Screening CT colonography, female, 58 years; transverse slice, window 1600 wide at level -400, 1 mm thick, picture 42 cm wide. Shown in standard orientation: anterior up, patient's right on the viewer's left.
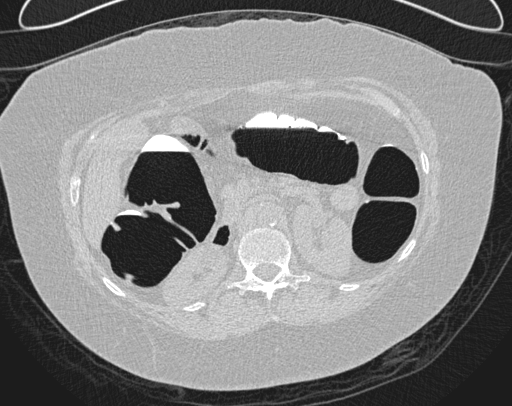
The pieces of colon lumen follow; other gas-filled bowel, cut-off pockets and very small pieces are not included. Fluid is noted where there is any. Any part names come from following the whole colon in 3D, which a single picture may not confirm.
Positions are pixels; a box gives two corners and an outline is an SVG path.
The fluid lies against the front wall of the bowel, so the patient is prone.
Level: about 12 cm above the iliac crests. Colon lumen: 5 pieces.
1. Colon, on the patient's right: outline M125 211H136L142 218L149 216L147 212L158 214L194 242L188 247L176 236L172 237L185 250L166 275L153 285H139L133 281L135 276L125 271L123 277L118 275L102 249L107 228L111 226L115 232L120 231L115 219Z; 4.8 cm wide; under 5% fluid, contrast-tagged, about 1020 HU, up to 5 mm deep, fluid at x1=120 y1=211 x2=140 y2=216.
2. Colon, on the patient's right: outline M156 135L177 140L199 169L215 211L201 241L167 210L179 208L177 200L159 203L153 198L150 204L144 201L142 205L129 200L126 188L131 172L145 144Z; 4.9 cm wide; fluid fills about 10%, contrast-tagged, about 1030 HU, up to 16 mm deep, fluid at x1=142 y1=135 x2=188 y2=153.
3. Colon, on the patient's left: x1=232 y1=112 x2=357 y2=184; 4.6 cm wide; about 15% fluid, tagged (870 HU), fluid at x1=239 y1=112 x2=333 y2=133 and x1=339 y1=136 x2=345 y2=141.
4. Colon, on the patient's left: x1=352 y1=201 x2=415 y2=262; 4.3 cm wide.
5. Colon, on the patient's left: x1=363 y1=147 x2=418 y2=196; 3.8 cm wide.